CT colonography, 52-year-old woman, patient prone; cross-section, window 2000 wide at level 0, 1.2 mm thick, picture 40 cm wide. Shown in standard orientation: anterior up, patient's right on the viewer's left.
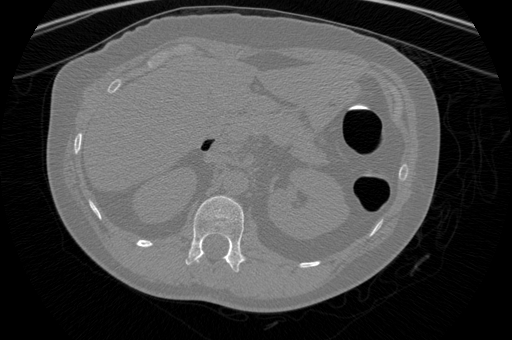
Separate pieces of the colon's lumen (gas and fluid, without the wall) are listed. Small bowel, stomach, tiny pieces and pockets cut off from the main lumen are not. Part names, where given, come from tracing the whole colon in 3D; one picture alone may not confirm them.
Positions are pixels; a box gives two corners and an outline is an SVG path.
Height: about 12 cm above the iliac crests. The open lumen of the colon shows in 2 places.
1. Transverse colon near the left colic (splenic) flexure, on the patient's left: x1=343 y1=104 x2=381 y2=153; 2.9 cm wide; about 10% fluid, contrast-tagged, about 900 HU, up to 6 mm deep, fluid at x1=349 y1=104 x2=369 y2=111.
2. Descending colon near the left colic (splenic) flexure, on the patient's left: x1=354 y1=177 x2=389 y2=210; 2.3 cm wide; gas-filled, no fluid.